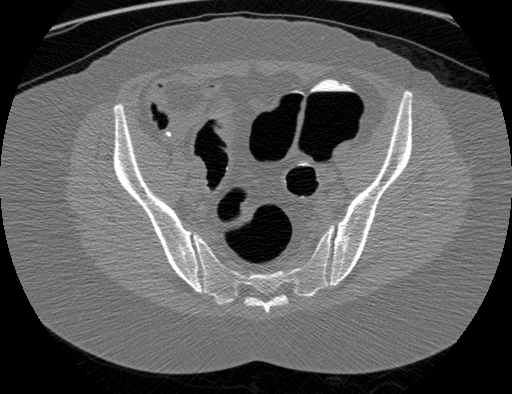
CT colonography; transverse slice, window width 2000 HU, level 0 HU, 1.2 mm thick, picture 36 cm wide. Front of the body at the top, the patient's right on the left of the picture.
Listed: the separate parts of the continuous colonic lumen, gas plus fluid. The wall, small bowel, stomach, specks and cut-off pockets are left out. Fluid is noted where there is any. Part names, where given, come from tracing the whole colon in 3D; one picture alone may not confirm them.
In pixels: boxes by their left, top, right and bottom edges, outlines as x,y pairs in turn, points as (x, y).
Patient prone (lying on the front): fluid settles along the anterior wall.
Level: about 7 cm below the iliac crests. Colon lumen: 6 pieces.
1. Sigmoid colon, on the patient's right: outline (210,120,213,121,213,123,209,126,224,144,224,146,218,144,217,146,227,157,224,172,222,173,223,175,212,188,208,185,208,169,205,163,209,162,203,160,200,155,195,153,197,135); 1.6 cm wide; gas, with bright residue at its wall.
2. Sigmoid colon, near the midline: outline (233,189,240,190,242,193,244,193,244,197,242,199,243,200,238,203,238,210,236,212,238,213,232,217,223,219,218,214,219,204,222,202,221,200,227,194,234,191); 1.3 cm wide.
3. Upper rectum or lowest sigmoid colon, near the midline: outline (262,206,279,208,290,223,291,233,288,242,277,253,278,255,268,260,253,262,235,251,228,244,226,235,227,232,242,229,251,223,254,214); 2.9 cm wide.
4. Transverse colon, near the midline: outline (293,91,300,91,302,97,290,145,279,159,257,159,250,149,254,121,262,113,276,110,281,99,292,94); 2.9 cm wide.
5. Junction of the sigmoid and descending colon, on the patient's left: (l=286, t=162, r=317, b=195); 1.9 cm wide; fluid fills about 10%, contrast-tagged, about 450 HU, up to 4 mm deep, fluid at (l=296, t=162, r=310, b=167).
6. Transverse colon, on the patient's left: (l=299, t=80, r=362, b=160); 3.8 cm wide; fluid fills about 10%, tagged bright, near 920 HU, up to 11 mm deep, fluid at (l=310, t=80, r=354, b=94).